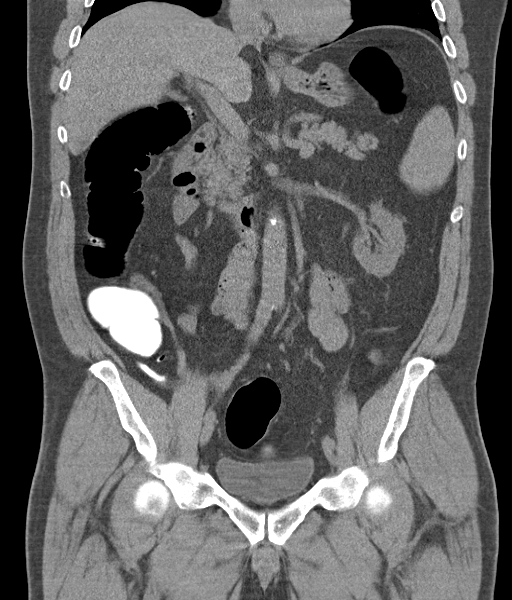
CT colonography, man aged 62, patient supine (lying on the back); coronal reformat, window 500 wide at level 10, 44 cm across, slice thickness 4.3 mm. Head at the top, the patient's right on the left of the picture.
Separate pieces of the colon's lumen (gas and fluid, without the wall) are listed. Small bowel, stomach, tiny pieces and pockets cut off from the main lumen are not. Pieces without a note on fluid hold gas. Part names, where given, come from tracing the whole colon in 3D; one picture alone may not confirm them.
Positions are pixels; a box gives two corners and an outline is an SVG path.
Colon lumen: 5 pieces.
1. Ascending colon, on the patient's right: outline M168 104L183 109L189 126L159 150L147 149L142 154L148 158L145 167L132 169L139 176V185L131 193H139L141 200L131 237L91 233L93 208L89 196L93 182L86 173L92 147L102 134L128 116L147 108L160 115L159 111L165 110L161 108Z; 4.1 cm wide.
2. Ascending colon near the cecum, on the patient's right: x1=86 y1=238 x2=124 y2=274; 2.4 cm wide; part gas, part fluid.
3. Cecum, on the patient's right: x1=89 y1=286 x2=160 y2=355; 4.3 cm wide; filled with fluid, tagged bright, near 430 HU.
4. Sigmoid colon, near the midline: x1=227 y1=379 x2=279 y2=445; 3.5 cm wide.
5. Descending colon running into the splenic flexure, on the patient's left: outline M368 48L384 54L399 77L398 88L389 96L398 97L400 100L394 107H387L384 104L385 99L366 88L352 72V63L356 56Z; 3.1 cm wide.